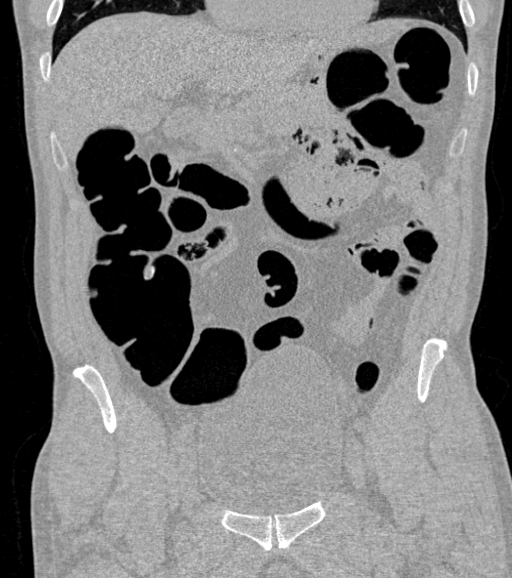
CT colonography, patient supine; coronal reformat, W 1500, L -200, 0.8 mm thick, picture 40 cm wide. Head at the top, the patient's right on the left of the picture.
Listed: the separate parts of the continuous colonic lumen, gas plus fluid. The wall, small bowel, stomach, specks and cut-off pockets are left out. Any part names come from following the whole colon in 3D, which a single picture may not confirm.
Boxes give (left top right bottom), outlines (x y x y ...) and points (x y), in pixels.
The open lumen of the colon shows in 9 places.
1. Stretch from the right colic (hepatic) flexure to the upper cecum or lowest ascending colon, on the patient's right: outline (107 129 131 135 133 147 123 159 136 155 149 176 136 193 158 192 157 211 171 231 161 249 128 254 147 257 145 281 154 277 154 262 163 255 178 260 189 279 191 337 179 363 154 385 124 353 137 338 119 345 110 339 90 303 98 295 89 286 91 270 112 262 97 258 99 241 128 227 122 222 104 230 90 207 103 196 88 199 78 179 84 143); 5.1 cm wide; no fluid.
2. Cecum, on the patient's right: (170 328 245 404); 4.2 cm wide; no fluid.
3. Sigmoid colon, near the midline: outline (288 317 296 320 302 327 302 331 298 336 292 337 281 334 279 336 278 344 268 349 261 349 255 344 254 337 260 328 278 319); 1.8 cm wide; gas-filled, no fluid.
4. Descending colon, on the patient's left: (327 50 387 107); 3.8 cm wide; gas-filled, no fluid.
5. Descending colon, on the patient's left: outline (379 99 388 100 401 108 414 125 422 128 419 145 408 155 394 155 390 151 390 145 372 145 348 116); 3.4 cm wide; filled with gas.
6. Sigmoid colon, on the patient's left: (356 362 377 389); 1.6 cm wide; gas-filled, no fluid.
7. Left colic (splenic) flexure running into the transverse colon, on the patient's left: (394 28 449 103); 3.3 cm wide; gas only.
8. Junction of the sigmoid and descending colon, on the patient's left: (400 276 415 291); 1.0 cm wide; filled with gas.
9. Descending colon, on the patient's left: (404 231 436 261); 2.1 cm wide; no fluid.